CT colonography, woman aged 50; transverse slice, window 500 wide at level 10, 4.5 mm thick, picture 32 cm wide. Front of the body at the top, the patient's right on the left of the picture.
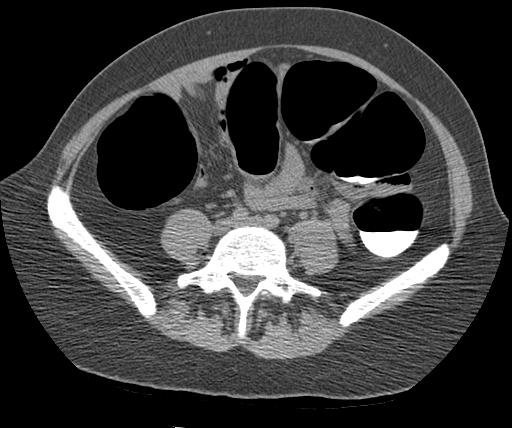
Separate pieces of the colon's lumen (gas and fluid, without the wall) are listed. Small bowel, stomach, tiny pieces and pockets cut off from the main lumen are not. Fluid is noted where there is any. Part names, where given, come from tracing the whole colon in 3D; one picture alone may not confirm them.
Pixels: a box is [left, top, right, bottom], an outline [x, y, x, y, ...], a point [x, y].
Position: supine (face up), as the fluid layers on the back side.
Height: about 1 cm below the top of the iliac crests. Colon lumen: 5 pieces.
1. Ascending colon, on the patient's right: [98, 97, 196, 208]; 4.8 cm wide.
2. Sigmoid colon, near the midline: [228, 64, 277, 173]; 3.0 cm wide.
3. Transverse colon, on the patient's left: [282, 62, 375, 138]; 4.1 cm wide.
4. Transverse colon, on the patient's left: outline [387, 93, 399, 98, 420, 126, 423, 145, 417, 159, 405, 169, 381, 174, 369, 182, 345, 180, 333, 166, 327, 169, 317, 164, 316, 147, 354, 117, 356, 124, 361, 121, 370, 104]; 4.2 cm wide; about 5% fluid, tagged (600 HU), up to 7 mm deep, fluid at [342, 172, 378, 182].
5. Descending colon near the sigmoid colon, on the patient's left: [354, 196, 420, 256]; 2.2 cm wide; fluid fills about 45%, tagged (730 HU), up to 18 mm deep, fluid at [360, 228, 416, 256].